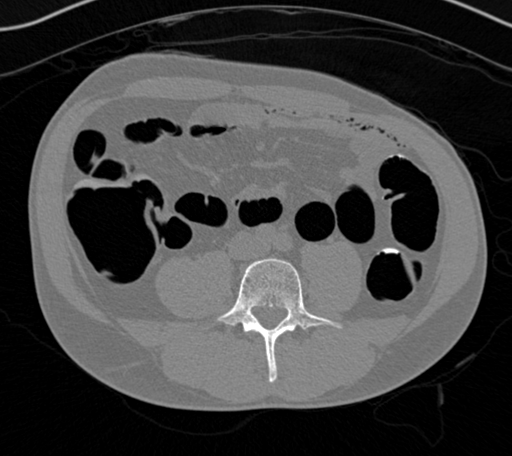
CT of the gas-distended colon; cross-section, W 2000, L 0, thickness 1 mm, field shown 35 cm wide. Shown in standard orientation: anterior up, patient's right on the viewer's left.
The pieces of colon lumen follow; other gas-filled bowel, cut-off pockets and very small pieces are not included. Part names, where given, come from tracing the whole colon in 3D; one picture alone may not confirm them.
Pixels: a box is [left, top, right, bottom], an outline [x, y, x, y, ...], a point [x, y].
The fluid lies against the anterior wall of the bowel, so the patient is prone (lying on the front).
Level: at the iliac crests. 3 separate pieces of colon lumen.
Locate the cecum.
On the patient's right, [67, 180, 162, 282], 4.8 cm wide, a little fluid, tagged (200 HU), up to 7 mm deep, fluid at [75, 180, 106, 189].
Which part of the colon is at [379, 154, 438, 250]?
Sigmoid colon near the descending colon, 3.0 cm wide, almost all gas.
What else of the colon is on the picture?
Descending colon, on the patient's left, [367, 253, 411, 299], 2.6 cm wide, gas, with bright residue at its wall.
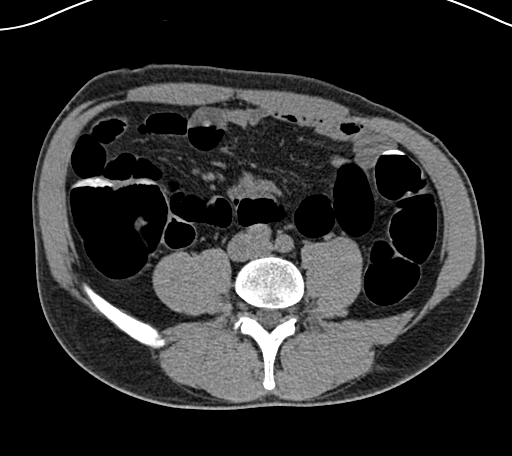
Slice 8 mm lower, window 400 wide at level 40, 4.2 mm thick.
The open lumen of the colon shows in 5 places.
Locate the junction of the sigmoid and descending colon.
On the patient's left, [365, 261, 418, 303], 2.6 cm wide, gas only; on the patient's left, [372, 243, 390, 258], 0.8 cm wide, gas only; on the patient's left, [391, 196, 435, 261], 3.0 cm wide, gas-filled, no fluid.
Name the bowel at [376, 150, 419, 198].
Sigmoid colon, 2.5 cm wide, about 5% fluid, tagged bright, near 810 HU, up to 5 mm deep, fluid at [382, 150, 403, 156].
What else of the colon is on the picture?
Cecum, on the patient's right, [72, 181, 165, 277], 3.5 cm wide, under 5% fluid, about 180 HU, up to 6 mm deep, fluid at [74, 181, 108, 189].
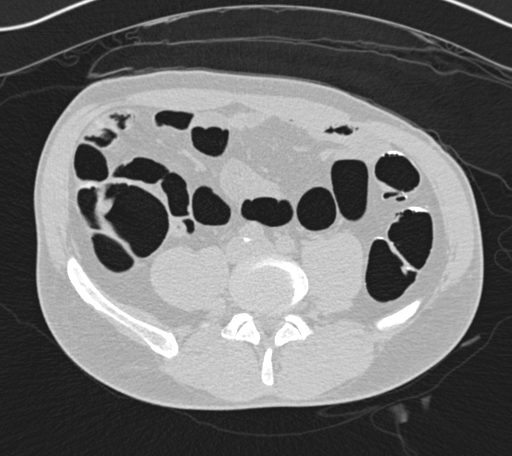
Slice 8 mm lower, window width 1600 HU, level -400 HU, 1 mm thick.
The open lumen of the colon shows in 6 places.
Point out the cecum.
On the patient's right, outline [91, 188, 94, 188, 93, 191, 96, 200, 93, 205, 93, 217, 95, 220, 94, 222, 98, 228, 91, 226, 91, 222, 82, 212, 78, 202, 79, 191, 82, 189, 89, 190], 1.2 cm wide, gas-filled, no fluid; on the patient's right, outline [97, 234, 102, 235, 119, 245, 132, 260, 131, 265, 128, 268, 119, 271, 113, 270, 106, 266, 100, 260, 95, 251, 92, 238], 1.6 cm wide, filled with gas; on the patient's right, [105, 184, 167, 256], 3.5 cm wide, no fluid.
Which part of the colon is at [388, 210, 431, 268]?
Junction of the sigmoid and descending colon, 2.7 cm wide, gas, with bright residue at its wall.
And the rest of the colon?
Junction of the sigmoid and descending colon, on the patient's left, outline [376, 240, 384, 241, 389, 250, 399, 259, 402, 263, 399, 266, 400, 271, 405, 276, 409, 271, 415, 273, 414, 279, 397, 297, 384, 301, 378, 300, 370, 294, 366, 282, 369, 254], 2.5 cm wide, gas-filled, no fluid.
Sigmoid colon, on the patient's left, [375, 151, 418, 191], 2.1 cm wide, 5% of it is fluid, tagged (540 HU), up to 4 mm deep, fluid at [387, 151, 401, 156].